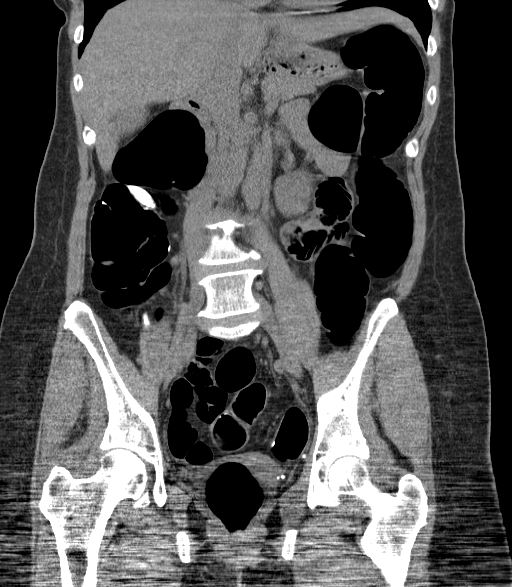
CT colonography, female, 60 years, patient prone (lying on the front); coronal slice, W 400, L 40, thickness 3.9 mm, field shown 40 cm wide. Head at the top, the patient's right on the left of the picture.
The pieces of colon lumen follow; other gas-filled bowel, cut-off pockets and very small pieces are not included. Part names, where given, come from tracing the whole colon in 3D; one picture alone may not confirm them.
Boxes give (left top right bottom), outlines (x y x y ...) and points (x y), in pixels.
Colon lumen: 13 pieces.
| Part | Side | Place | Width | Content |
| --- | --- | --- | --- | --- |
| ascending colon near the cecum | on the patient's right | outline (113 184 124 186 138 207 153 214 163 227 162 233 147 233 134 251 137 254 157 239 164 239 167 246 160 260 137 269 147 271 135 285 140 295 124 305 109 303 105 295 132 289 132 285 99 288 94 281 97 266 121 264 115 258 94 257 92 249 97 203 110 212 116 209 103 199) | 3.7 cm | gas, with bright residue at its wall |
| right colic (hepatic) flexure | on the patient's right | (114 111 205 187) | 4.9 cm | no fluid |
| ascending colon near the right colic (hepatic) flexure | on the patient's right | outline (128 186 139 186 143 188 152 197 156 205 151 208 140 202 131 193 128 189) | 1.0 cm | filled with fluid, tagged bright, near 850 HU |
| ascending colon near the cecum | on the patient's right | outline (163 265 167 268 167 277 165 282 155 289 145 292 145 287 152 272) | 1.2 cm | filled with gas |
| rectum | near the midline | (208 464 260 528) | 3.6 cm | no fluid |
| sigmoid colon | near the midline | (216 349 254 390) | 2.6 cm | filled with gas |
| sigmoid colon | near the midline | outline (226 415 234 424 235 427 239 429 244 435 244 440 239 446 228 440 216 428 217 423) | 1.2 cm | gas only |
| sigmoid colon | near the midline | outline (252 385 261 385 264 388 264 400 262 407 254 415 251 416 249 422 239 414 234 405 236 404 240 393) | 2.0 cm | filled with gas |
| sigmoid colon | on the patient's left | (274 409 306 458) | 2.1 cm | gas-filled, no fluid |
| transverse colon | on the patient's left | (309 86 360 150) | 3.8 cm | filled with gas |
| descending colon near the sigmoid colon | on the patient's left | (315 246 367 337) | 3.8 cm | filled with gas |
| splenic flexure running into the transverse colon | on the patient's left | outline (381 28 395 30 410 42 423 73 414 123 392 150 376 155 363 153 362 149 367 99 372 93 381 96 387 90 370 87 365 78 370 66 349 64 343 50 352 38) | 3.9 cm | filled with gas |
| transverse colon | on the patient's left | (353 164 411 274) | 4.1 cm | no fluid |